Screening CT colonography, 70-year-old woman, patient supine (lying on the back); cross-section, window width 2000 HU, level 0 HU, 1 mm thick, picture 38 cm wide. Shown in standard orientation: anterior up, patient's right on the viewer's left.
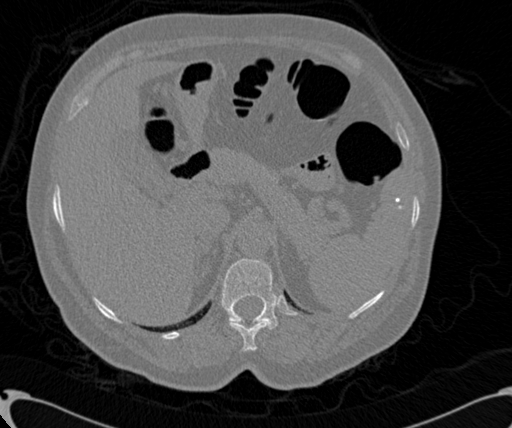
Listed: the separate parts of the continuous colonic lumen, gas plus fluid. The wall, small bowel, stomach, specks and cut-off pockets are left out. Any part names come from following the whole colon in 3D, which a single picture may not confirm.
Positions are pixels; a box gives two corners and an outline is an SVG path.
Level: about 13 cm above the top of the iliac crests. The open lumen of the colon shows in 5 places.
1. Right colic (hepatic) flexure, on the patient's right: x1=146 y1=120 x2=172 y2=150; 1.9 cm wide; gas-filled, no fluid.
2. Transverse colon, near the midline: outline M261 59L268 60L273 66L272 69L265 70L267 77L266 81L263 84H255L253 86L260 92L259 95L256 97H249L235 93L234 87L235 84L240 80L241 71L248 66H256L257 61Z; 1.5 cm wide; gas-filled, no fluid.
3. Transverse colon, on the patient's left: x1=288 y1=62 x2=298 y2=81; 0.4 cm wide; gas only.
4. Transverse colon, on the patient's left: x1=293 y1=60 x2=349 y2=118; 3.4 cm wide; filled with gas.
5. Descending colon, on the patient's left: x1=336 y1=122 x2=400 y2=184; 3.9 cm wide; gas only.
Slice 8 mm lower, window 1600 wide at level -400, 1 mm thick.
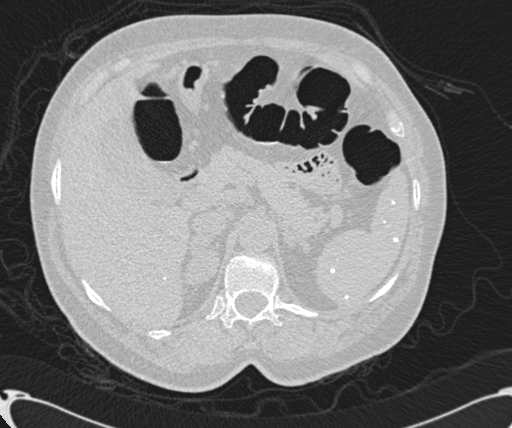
4 separate pieces of colon lumen.
1. Right colic (hepatic) flexure, on the patient's right: x1=134 y1=100 x2=181 y2=160; 3.1 cm wide; gas-filled, no fluid.
2. Right colic (hepatic) flexure, on the patient's right: x1=142 y1=85 x2=164 y2=96; 0.8 cm wide; gas only.
3. Transverse colon, on the patient's left: outline M257 56L271 59L277 71L273 82L260 87L251 103L244 105L251 107L242 116L243 124L248 123L257 106L274 104L284 110L280 132L290 111L297 112L298 125L304 130L303 113L314 121L318 117L316 112L324 109L303 105L297 95L299 85L312 70L322 68L343 78L349 87L343 108L337 110L347 115L346 121L340 130L330 129L336 135L331 142H318L308 148L279 140L264 144L238 129L229 112L225 87Z; 2.8 cm wide; gas-filled, no fluid.
4. Descending colon, on the patient's left: x1=343 y1=125 x2=399 y2=184; 3.3 cm wide; filled with gas.
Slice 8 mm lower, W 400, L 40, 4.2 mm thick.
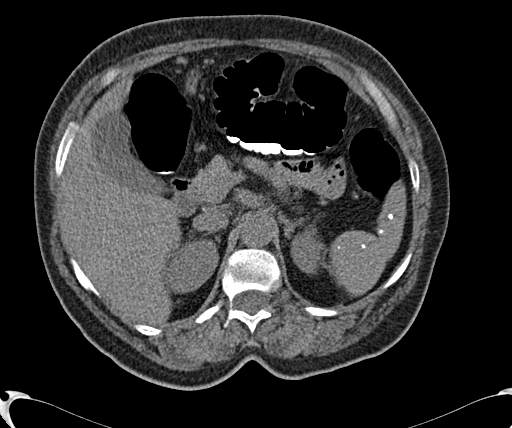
Colon lumen: 3 pieces.
1. Right colic (hepatic) flexure, on the patient's right: x1=127 y1=75 x2=186 y2=170; 4.0 cm wide; no fluid.
2. Transverse colon, near the midline: x1=215 y1=54 x2=344 y2=154; 3.2 cm wide; 5% of it is fluid, tagged bright, near 940 HU, fluid at outline M228 134L239 137L245 142H276L280 143L286 149L303 148L307 152H262L259 150L244 147L238 142L231 141L228 138Z.
3. Descending colon, on the patient's left: x1=351 y1=130 x2=398 y2=189; 2.6 cm wide; no fluid.